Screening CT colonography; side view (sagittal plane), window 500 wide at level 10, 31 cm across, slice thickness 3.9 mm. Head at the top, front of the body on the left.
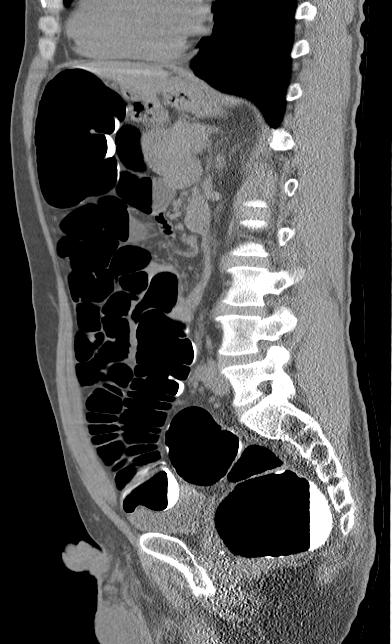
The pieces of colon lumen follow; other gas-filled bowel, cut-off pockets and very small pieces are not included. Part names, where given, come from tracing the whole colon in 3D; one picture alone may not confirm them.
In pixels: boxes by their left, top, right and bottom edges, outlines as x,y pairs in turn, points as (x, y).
Position: supine (face up), as the fluid layers on the posterior side.
The plane lies 2 cm left of the midline. Colon lumen: 15 pieces.
1. Transverse colon near the right colic (hepatic) flexure: (l=36, t=71, r=127, b=206); 5.0 cm wide; under 5% fluid, contrast-tagged, about 1380 HU, up to 9 mm deep, fluid at (l=103, t=135, r=114, b=157).
2. Sigmoid colon: (l=87, t=389, r=120, b=412); 1.6 cm wide; gas-filled, no fluid.
3. Sigmoid colon: (l=87, t=414, r=115, b=421); 0.6 cm wide; filled with gas.
4. Sigmoid colon: (l=90, t=426, r=116, b=433); 0.6 cm wide; gas only.
5. Sigmoid colon: (l=93, t=434, r=115, b=442); 0.5 cm wide; gas-filled, no fluid.
6. Sigmoid colon: (l=99, t=442, r=121, b=463); 1.3 cm wide; filled with gas.
7. Sigmoid colon: (l=110, t=364, r=130, b=385); 1.4 cm wide; no fluid.
8. Sigmoid colon: (l=116, t=468, r=130, b=486); 0.8 cm wide; no fluid.
9. Sigmoid colon: outline (151,310,177,325,184,335,177,335,176,338,188,340,193,344,194,352,192,346,190,362,180,362,181,366,188,368,184,378,170,373,166,375,167,381,176,380,182,384,181,391,178,394,177,389,173,394,160,392,172,397,170,400,153,399,169,405,166,409,155,406,150,409,164,414,162,424,152,426,158,431,141,432,154,435,156,439,136,441,127,439,124,429,126,424,122,418,130,409,126,400,136,398,130,392,139,391,132,387,135,380,147,381,150,376,148,373,139,376,135,372,136,367,144,363,137,358,137,330,143,320,141,317); 3.2 cm wide; under 5% fluid, tagged bright, near 1040 HU, fluid at (l=175, t=380, r=182, b=394).
10. Sigmoid colon: outline (163,469,167,469,177,483,178,495,176,501,169,508,155,509,139,503,133,510,125,510,124,502,131,493,153,476,159,474,159,471); 2.6 cm wide; 30% of it is fluid, tagged bright, near 900 HU, up to 16 mm deep, fluid at (l=159, t=471, r=178, b=508).
11. Sigmoid colon: (l=128, t=445, r=154, b=454); 0.7 cm wide; no fluid.
12. Sigmoid colon: (l=137, t=453, r=157, b=462); 0.6 cm wide; no fluid.
13. Sigmoid colon: (l=167, t=407, r=237, b=484); 4.4 cm wide; gas-filled; some tagged residue lies along the wall.
14. Rectum: (l=216, t=471, r=331, b=555); 6.2 cm wide; about 15% fluid, tagged (880 HU), up to 20 mm deep, fluid at (l=306, t=480, r=331, b=550).
15. Sigmoid colon near the rectum: outline (251,446,266,449,279,462,279,464,242,478,234,480,230,479,229,473,242,457,245,450); 2.0 cm wide; gas-filled, no fluid.